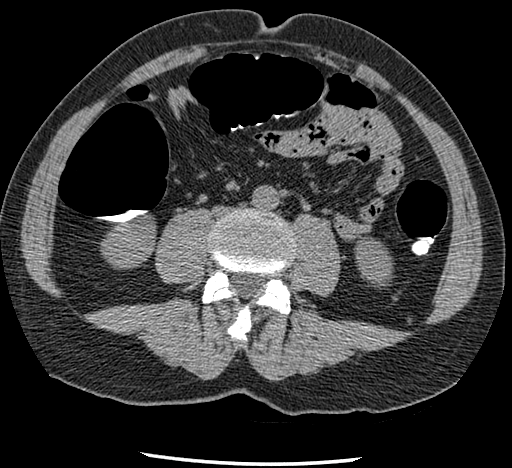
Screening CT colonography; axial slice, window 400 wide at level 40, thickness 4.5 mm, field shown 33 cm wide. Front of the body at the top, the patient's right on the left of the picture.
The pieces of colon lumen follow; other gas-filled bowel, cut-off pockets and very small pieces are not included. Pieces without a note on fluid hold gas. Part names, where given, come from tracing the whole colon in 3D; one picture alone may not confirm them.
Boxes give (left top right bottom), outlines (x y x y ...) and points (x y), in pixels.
Patient supine (face up): fluid settles along the posterior wall.
The slice lies about 2 cm above the top of the iliac crests. The open lumen of the colon shows in 4 places.
Cecum near the ascending colon, on the patient's right, at (60 105 166 220): 5.5 cm wide, 5% of it is fluid, tagged bright, near 1030 HU, up to 8 mm deep, fluid at (97 208 146 220). Transverse colon, across the midline, at (191 55 321 131): 4.2 cm wide, gas-filled; some tagged residue lies along the wall. Descending colon, on the patient's left, at (398 182 444 235): 2.7 cm wide. Descending colon, on the patient's left, at (418 235 431 251): 0.6 cm wide, fluid-filled, almost no gas, contrast-tagged, about 730 HU.